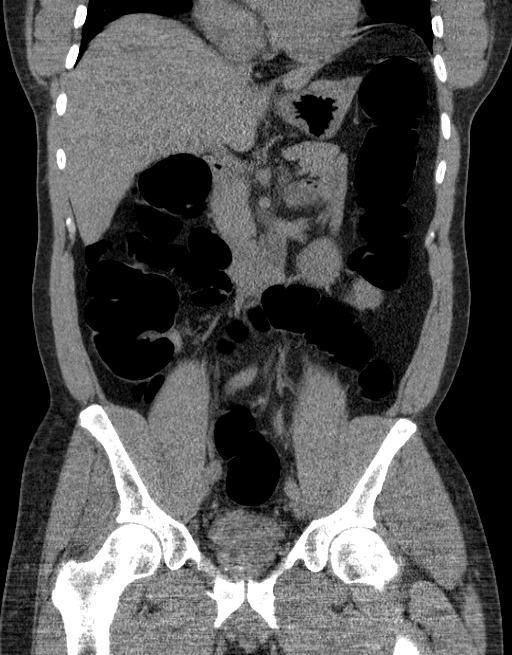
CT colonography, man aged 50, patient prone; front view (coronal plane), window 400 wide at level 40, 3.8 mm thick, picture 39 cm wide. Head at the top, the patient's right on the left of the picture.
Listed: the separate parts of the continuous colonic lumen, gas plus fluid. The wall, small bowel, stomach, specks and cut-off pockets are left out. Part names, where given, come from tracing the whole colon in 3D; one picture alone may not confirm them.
Positions are pixels; a box gives two corners and an outline is an SVG path.
The open lumen of the colon shows in 11 places.
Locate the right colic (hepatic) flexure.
On the patient's right, x1=140 y1=156 x2=209 y2=212, 3.4 cm wide, filled with gas.
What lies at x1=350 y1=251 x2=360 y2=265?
Transverse colon, 0.5 cm wide, no fluid.
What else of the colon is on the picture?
Cecum, on the patient's right, x1=86 y1=261 x2=177 y2=378, 3.9 cm wide, filled with gas.
Sigmoid colon near the rectum, near the midline, outline M240 412L251 422L252 426L246 432L257 434L268 445L278 465L272 490L257 504L240 502L229 493V474L241 469L239 464L231 465L230 462L242 453L238 451L227 457L218 444L217 432L221 421Z, 2.9 cm wide, no fluid.
Sigmoid colon, on the patient's left, outline M275 287L285 292L291 287L314 291L317 300L313 313L323 299H329L339 308L335 321L348 313L352 320L348 325L358 326L369 343L366 358L359 363H347L336 352L310 339L305 330L273 324L265 310L263 296Z, 2.9 cm wide, gas only.
Transverse colon near the splenic flexure, on the patient's left, x1=355 y1=128 x2=415 y2=205, 4.1 cm wide, gas-filled, no fluid.
Splenic flexure, on the patient's left, x1=360 y1=59 x2=425 y2=116, 3.9 cm wide, filled with gas.
Junction of the sigmoid and descending colon, on the patient's left, x1=361 y1=365 x2=391 y2=395, 2.1 cm wide, filled with gas.
Transverse colon, on the patient's left, x1=362 y1=239 x2=407 y2=289, 2.5 cm wide, gas-filled, no fluid.
Transverse colon, on the patient's left, x1=363 y1=207 x2=408 y2=237, 2.1 cm wide, gas-filled, no fluid.
Splenic flexure, on the patient's left, x1=378 y1=122 x2=414 y2=126, 0.4 cm wide, gas-filled, no fluid.